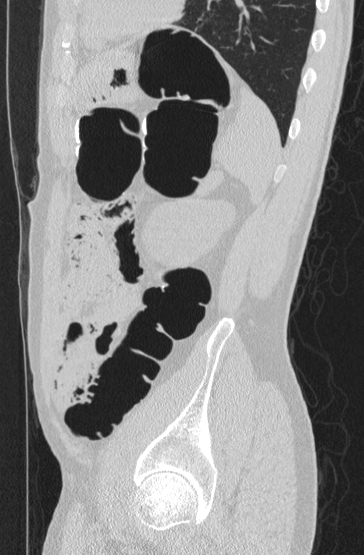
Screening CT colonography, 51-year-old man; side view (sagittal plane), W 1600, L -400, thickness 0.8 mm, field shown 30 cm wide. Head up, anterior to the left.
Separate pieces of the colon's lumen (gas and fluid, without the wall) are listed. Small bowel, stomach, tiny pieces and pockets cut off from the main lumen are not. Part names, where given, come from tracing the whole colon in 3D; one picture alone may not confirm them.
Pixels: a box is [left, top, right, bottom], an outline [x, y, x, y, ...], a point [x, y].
Position: prone (lying on the front), as the fluid layers on the front side.
The plane lies 8 cm left of the midline. 3 separate pieces of colon lumen.
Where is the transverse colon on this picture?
[75, 108, 140, 199], 4.8 cm wide, under 5% fluid, tagged bright, near 610 HU, up to 6 mm deep, fluid at [75, 119, 81, 147].
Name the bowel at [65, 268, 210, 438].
Stretch from the sigmoid colon to the descending colon, 3.7 cm wide, filled with gas.
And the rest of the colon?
Descending colon running into the left colic (splenic) flexure, [138, 29, 229, 196], 5.3 cm wide, gas, with bright residue at its wall.